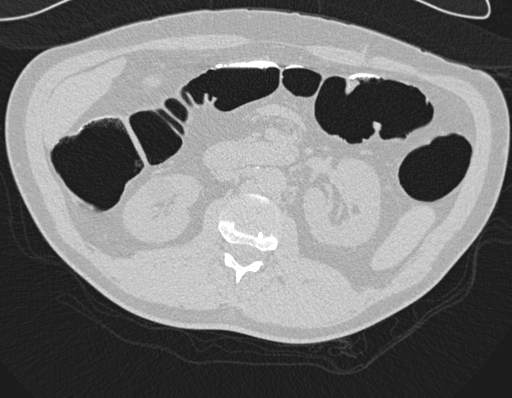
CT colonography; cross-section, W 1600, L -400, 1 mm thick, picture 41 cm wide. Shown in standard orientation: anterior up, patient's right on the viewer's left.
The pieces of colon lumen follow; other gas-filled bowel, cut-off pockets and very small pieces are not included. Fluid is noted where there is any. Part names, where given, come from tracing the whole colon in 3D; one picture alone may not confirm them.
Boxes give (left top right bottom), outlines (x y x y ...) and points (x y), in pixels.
The fluid lies against the anterior wall of the bowel, so the patient is prone (face down).
The slice lies about 9 cm above the top of the iliac crests. The open lumen of the colon shows in 8 places.
1. Hepatic flexure running into the ascending colon, on the patient's right: outline (110 116 123 119 121 128 142 166 124 183 118 200 101 209 66 184 52 161 52 152 66 137 73 139 72 134 80 127 92 126 92 122 96 124 96 120); 5.7 cm wide; a little fluid, fluid at (72 126 84 136).
2. Hepatic flexure, on the patient's right: outline (146 111 153 112 164 120 181 140 180 146 174 153 161 162 153 164 148 160 130 123 132 115); 2.8 cm wide.
3. Hepatic flexure, on the patient's right: (159 110 183 132); 0.4 cm wide.
4. Transverse colon running into the hepatic flexure, on the patient's right: outline (169 99 176 100 185 109 186 115 184 120 176 116 166 106 165 103); 1.0 cm wide.
5. Transverse colon, near the midline: (182 61 278 110); 3.4 cm wide; 10% of it is fluid, tagged bright, near 540 HU, up to 7 mm deep, fluid at (218 61 274 69).
6. Transverse colon, on the patient's left: (283 69 320 96); 2.1 cm wide.
7. Transverse colon, on the patient's left: (315 73 432 142); 3.8 cm wide; fluid fills about 5%, contrast-tagged, about 280 HU, up to 13 mm deep, fluid at (348 73 377 88).
8. Descending colon, on the patient's left: (399 134 471 200); 4.3 cm wide.
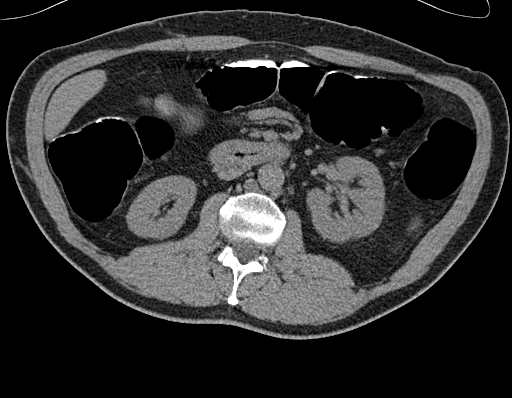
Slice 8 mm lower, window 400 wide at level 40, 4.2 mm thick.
5 separate pieces of colon lumen.
1. Hepatic flexure running into the ascending colon, on the patient's right: (49 117 141 219); 5.6 cm wide; almost all gas.
2. Hepatic flexure, on the patient's right: (138 119 170 155); 2.2 cm wide.
3. Transverse colon, across the midline: (199 61 323 109); 3.4 cm wide; fluid fills about 15%, tagged bright, near 580 HU, up to 7 mm deep, fluid at (223 61 306 69).
4. Transverse colon, on the patient's left: (312 74 425 146); 5.0 cm wide; gas, with bright residue at its wall.
5. Descending colon, on the patient's left: (406 121 473 197); 4.2 cm wide.
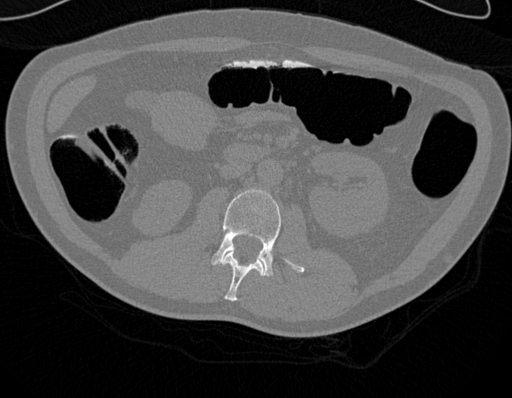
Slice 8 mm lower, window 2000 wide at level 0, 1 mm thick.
3 separate pieces of colon lumen.
1. Hepatic flexure running into the ascending colon, on the patient's right: outline (110 122 125 125 123 129 136 144 136 154 128 160 127 154 132 149 126 145 125 150 118 149 107 131 102 136 113 153 112 160 92 139 85 146 73 144 92 161 101 160 109 173 123 184 117 203 106 218 86 219 69 202 52 163 51 147 61 141 62 136 94 133 98 125); 4.0 cm wide; about 5% fluid, not tagged, about 0 HU, up to 12 mm deep, fluid at (61 132 91 146).
2. Transverse colon, on the patient's left: outline (250 60 290 60 307 63 312 69 320 65 357 72 363 75 358 77 388 83 393 97 397 88 402 88 410 100 404 116 385 125 381 132 373 132 367 143 353 144 348 137 332 142 309 131 297 108 284 103 280 94 277 101 273 100 274 85 270 79 268 96 263 102 251 101 239 107 232 102 223 107 215 103 209 92 211 78 225 70 228 63); 5.6 cm wide; 5% of it is fluid, contrast-tagged, about 540 HU, up to 7 mm deep, fluid at (225 60 310 68).
3. Descending colon, on the patient's left: (412 105 476 196); 4.3 cm wide; a trace of fluid.